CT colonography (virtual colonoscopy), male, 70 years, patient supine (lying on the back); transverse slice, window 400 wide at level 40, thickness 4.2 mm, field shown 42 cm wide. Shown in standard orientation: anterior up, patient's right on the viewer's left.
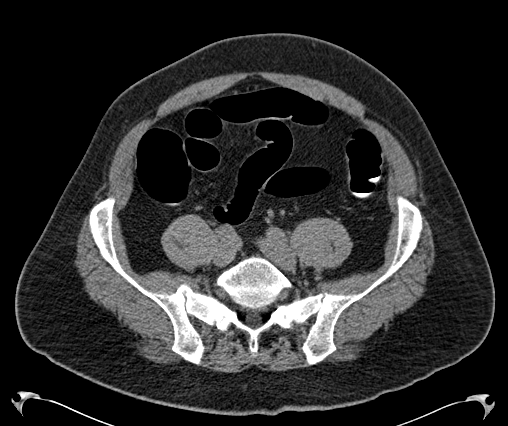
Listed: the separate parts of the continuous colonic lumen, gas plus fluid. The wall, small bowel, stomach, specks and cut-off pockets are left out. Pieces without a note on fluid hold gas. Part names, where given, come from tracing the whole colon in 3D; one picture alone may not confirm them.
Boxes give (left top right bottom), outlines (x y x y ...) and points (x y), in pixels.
The slice lies about 4 cm below the top of the iliac crests. 2 separate pieces of colon lumen.
1. Cecum, on the patient's right: (138 130 188 200); 3.8 cm wide.
2. Sigmoid-descending junction, on the patient's left: (347 132 380 196); 2.3 cm wide; fluid fills about 5%, tagged (400 HU), up to 5 mm deep, fluid at (354 191 369 196).